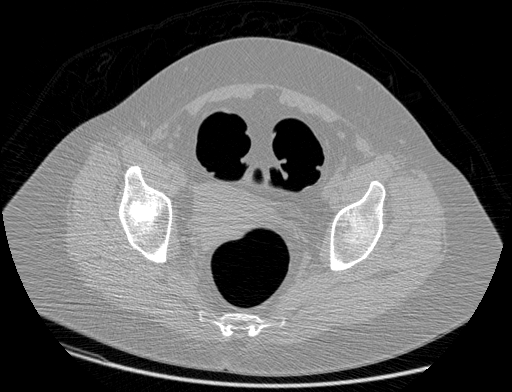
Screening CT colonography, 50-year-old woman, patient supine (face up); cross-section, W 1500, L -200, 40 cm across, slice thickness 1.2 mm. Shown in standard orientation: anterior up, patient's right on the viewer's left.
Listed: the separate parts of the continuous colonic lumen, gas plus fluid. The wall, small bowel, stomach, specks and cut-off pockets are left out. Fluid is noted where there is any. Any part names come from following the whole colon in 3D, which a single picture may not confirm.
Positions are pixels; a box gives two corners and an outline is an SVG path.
The slice lies about 11 cm below the top of the iliac crests. The open lumen of the colon shows in 3 places.
| Part | Side | Place | Width |
| --- | --- | --- | --- |
| sigmoid colon | on the patient's right | x1=196 y1=112 x2=250 y2=180 | 3.7 cm |
| rectum near the sigmoid colon | near the midline | x1=212 y1=229 x2=288 y2=307 | 5.1 cm |
| sigmoid colon | on the patient's left | x1=270 y1=119 x2=323 y2=190 | 3.0 cm |